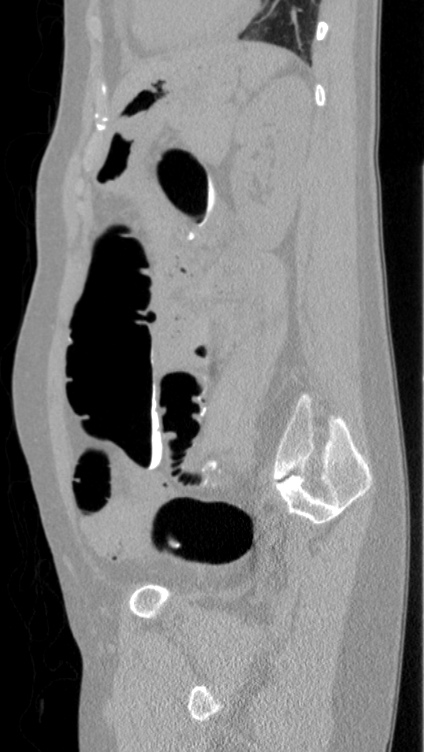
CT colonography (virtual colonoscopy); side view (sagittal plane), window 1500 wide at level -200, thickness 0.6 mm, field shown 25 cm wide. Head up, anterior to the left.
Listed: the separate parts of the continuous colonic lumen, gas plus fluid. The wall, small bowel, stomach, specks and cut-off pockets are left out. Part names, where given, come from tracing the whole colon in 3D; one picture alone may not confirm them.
In pixels: boxes by their left, top, right and bottom edges, outlines as x,y pairs in turn, points as (x, y).
Position: supine, as the fluid layers on the posterior side.
The plane lies 5 cm left of the midline. 4 separate pieces of colon lumen.
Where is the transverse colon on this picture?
(l=67, t=227, r=161, b=467), 4.7 cm wide, 5% of it is fluid, tagged (930 HU), up to 9 mm deep, fluid at (l=147, t=385, r=161, b=467); (l=158, t=151, r=213, b=214), 2.5 cm wide, fluid fills about 10%, tagged bright, near 550 HU, up to 6 mm deep, fluid at (l=204, t=177, r=213, b=211).
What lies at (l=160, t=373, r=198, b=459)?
Sigmoid colon near the descending colon, 1.8 cm wide, gas only.
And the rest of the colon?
Cecum-ascending junction, (l=154, t=499, r=257, b=563), 3.5 cm wide, almost all gas.